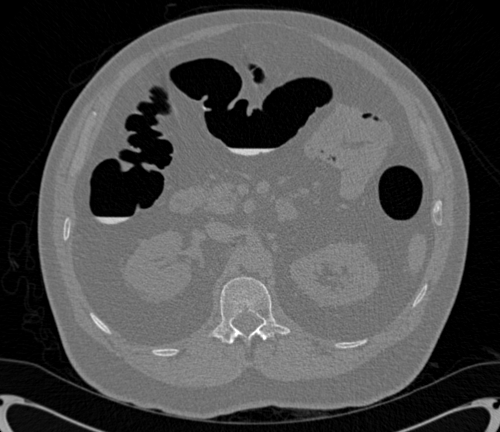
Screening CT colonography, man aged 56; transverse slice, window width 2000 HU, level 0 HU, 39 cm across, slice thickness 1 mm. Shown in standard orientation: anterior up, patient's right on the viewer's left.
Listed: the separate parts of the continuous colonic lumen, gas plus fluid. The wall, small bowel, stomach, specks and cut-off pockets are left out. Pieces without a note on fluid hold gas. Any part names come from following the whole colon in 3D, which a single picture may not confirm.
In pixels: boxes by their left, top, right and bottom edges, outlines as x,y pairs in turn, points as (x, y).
The fluid lies against the posterior wall of the bowel, so the patient is supine (face up).
Level: about 10 cm above the top of the iliac crests. Colon lumen: 3 pieces.
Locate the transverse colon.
Across the midline, outline (199,59,222,61,233,68,241,82,226,109,246,100,247,117,253,110,263,110,272,91,297,79,323,81,331,96,322,105,316,105,295,134,273,150,236,153,207,126,205,112,212,108,204,102,209,96,193,98,171,78,172,69), 3.5 cm wide, under 5% fluid, tagged bright, near 570 HU, up to 8 mm deep, fluid at (l=228, t=146, r=273, b=155).
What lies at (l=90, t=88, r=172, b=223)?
Right colic (hepatic) flexure running into the ascending colon, 3.7 cm wide, fluid fills about 5%, tagged (520 HU), up to 6 mm deep, fluid at (l=95, t=216, r=129, b=223).
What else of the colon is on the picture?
Descending colon, on the patient's left, (l=379, t=166, r=421, b=219), 3.4 cm wide.